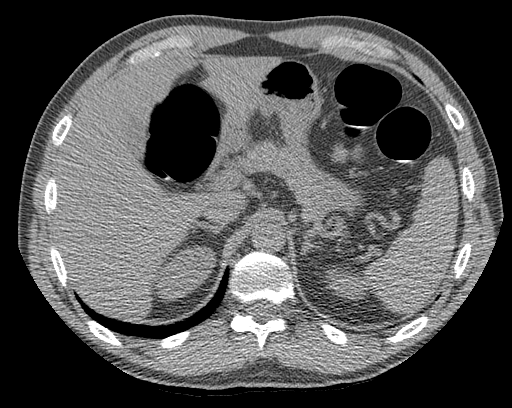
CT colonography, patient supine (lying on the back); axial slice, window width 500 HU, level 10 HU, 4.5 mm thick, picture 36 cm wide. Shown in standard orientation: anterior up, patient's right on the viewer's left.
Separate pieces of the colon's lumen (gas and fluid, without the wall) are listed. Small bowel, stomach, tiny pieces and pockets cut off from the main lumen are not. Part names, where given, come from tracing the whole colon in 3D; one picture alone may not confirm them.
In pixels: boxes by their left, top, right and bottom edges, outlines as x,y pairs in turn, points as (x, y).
Height: about 16 cm above the top of the iliac crests. 3 separate pieces of colon lumen.
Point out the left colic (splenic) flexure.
Left colic (splenic) flexure running into the transverse colon, on the patient's left, (l=336, t=65, r=400, b=124), 3.1 cm wide, gas-filled, no fluid; on the patient's left, (l=378, t=108, r=429, b=158), 3.4 cm wide, no fluid.
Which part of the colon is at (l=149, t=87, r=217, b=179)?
Transverse colon running into the right colic (hepatic) flexure, 4.0 cm wide, gas-filled, no fluid.
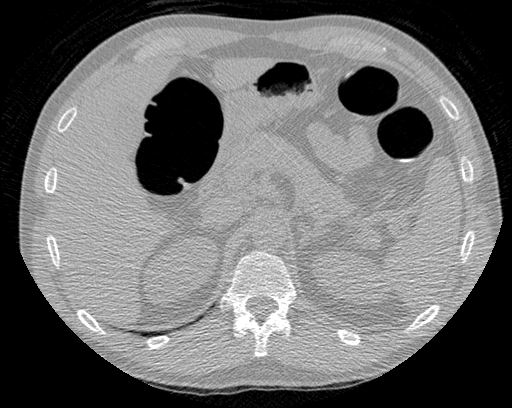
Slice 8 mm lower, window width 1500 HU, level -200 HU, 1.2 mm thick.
3 separate pieces of colon lumen.
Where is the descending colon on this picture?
On the patient's left, (l=378, t=107, r=432, b=157), 3.3 cm wide, gas-filled; some tagged residue lies along the wall.
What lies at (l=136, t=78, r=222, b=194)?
Transverse colon running into the right colic (hepatic) flexure, 4.9 cm wide, filled with gas.
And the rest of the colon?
Transverse colon near the left colic (splenic) flexure, on the patient's left, (l=338, t=67, r=397, b=114), 3.2 cm wide, filled with gas.
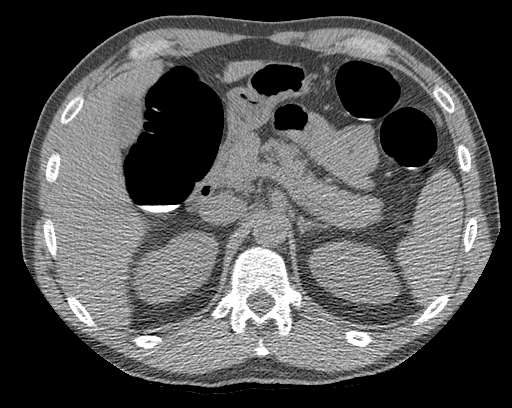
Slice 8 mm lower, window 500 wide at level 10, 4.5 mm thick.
3 separate pieces of colon lumen.
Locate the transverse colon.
Transverse colon running into the right colic (hepatic) flexure, on the patient's right, (l=126, t=69, r=222, b=210), 4.5 cm wide, a little fluid, tagged bright, near 1040 HU, up to 6 mm deep, fluid at (l=142, t=203, r=177, b=210); on the patient's left, (l=337, t=62, r=398, b=117), 3.6 cm wide, gas only.
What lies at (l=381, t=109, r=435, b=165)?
Descending colon near the left colic (splenic) flexure, 3.2 cm wide, gas-filled, no fluid.